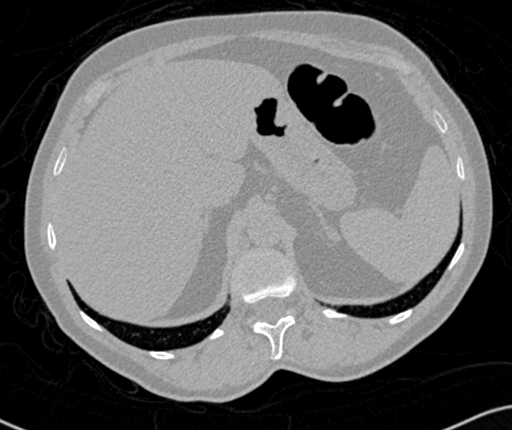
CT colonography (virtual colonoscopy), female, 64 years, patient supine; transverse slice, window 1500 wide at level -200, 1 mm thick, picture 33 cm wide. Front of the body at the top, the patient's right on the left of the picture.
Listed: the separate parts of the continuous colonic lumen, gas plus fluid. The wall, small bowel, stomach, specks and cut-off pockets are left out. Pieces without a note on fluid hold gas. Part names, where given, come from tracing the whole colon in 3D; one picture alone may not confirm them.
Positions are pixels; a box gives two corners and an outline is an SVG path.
Level: about 12 cm above the iliac crests. One piece of colon lumen.
1. Colonic loop, on the patient's left: outline M301 65L321 71L315 78L317 85L328 75L344 82L346 90L333 100V107H339L349 94L366 103L373 121V129L367 137L352 143H337L326 138L304 115L288 90L291 74Z; 2.5 cm wide.